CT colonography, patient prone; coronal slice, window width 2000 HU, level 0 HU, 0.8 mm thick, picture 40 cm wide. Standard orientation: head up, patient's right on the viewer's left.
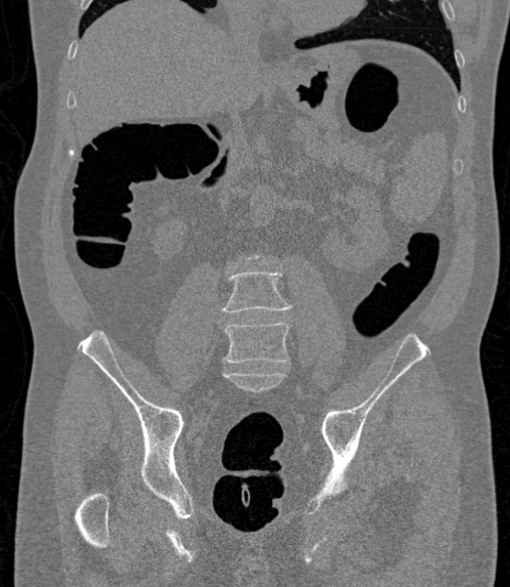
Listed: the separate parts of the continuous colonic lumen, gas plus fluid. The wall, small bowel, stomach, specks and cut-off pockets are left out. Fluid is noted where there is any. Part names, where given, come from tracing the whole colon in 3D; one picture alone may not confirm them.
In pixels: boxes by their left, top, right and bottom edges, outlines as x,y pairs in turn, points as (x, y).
The open lumen of the colon shows in 6 places.
Ascending colon, on the patient's right, at outline (123,124,197,125,215,142,217,154,196,173,187,165,184,177,164,176,155,166,153,178,132,180,127,186,132,197,126,204,129,210,120,214,130,222,124,241,111,236,77,235,73,188,79,186,75,180,79,163,84,161,82,152,88,144,97,151,93,139): 4.3 cm wide. Ascending colon, on the patient's right, at (l=77, t=241, r=124, b=267): 1.8 cm wide. Rectum, near the midline, at (l=213, t=474, r=282, b=531): 3.9 cm wide. Rectum, near the midline, at (l=222, t=413, r=282, b=471): 3.6 cm wide. Descending colon running into the left colic (splenic) flexure, on the patient's left, at (l=346, t=64, r=397, b=131): 3.8 cm wide. Descending colon, on the patient's left, at outline (418,233,433,235,438,241,430,279,390,325,374,335,361,333,353,319,357,307,376,284,387,285,381,279,390,268,399,263,407,268,410,265,406,258,410,253,408,245,413,235): 2.8 cm wide.